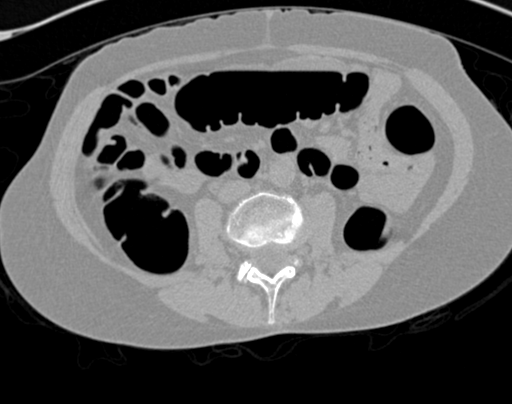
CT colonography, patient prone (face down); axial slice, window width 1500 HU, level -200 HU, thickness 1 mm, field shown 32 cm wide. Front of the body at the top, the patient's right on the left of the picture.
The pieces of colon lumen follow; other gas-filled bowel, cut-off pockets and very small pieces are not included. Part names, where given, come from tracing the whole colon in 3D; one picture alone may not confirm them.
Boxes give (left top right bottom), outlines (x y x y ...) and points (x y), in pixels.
Level: about 3 cm above the top of the iliac crests. The open lumen of the colon shows in 4 places.
Ascending colon near the hepatic flexure, on the patient's right, at outline (127 181 143 183 144 187 138 190 140 198 158 197 167 204 160 212 163 218 173 211 183 216 187 251 175 270 159 273 138 266 122 247 127 235 124 233 117 239 110 231 104 209 122 194): 3.5 cm wide, gas only. Transverse colon, across the midline, at (176 61 367 131): 3.8 cm wide, almost all gas. Descending colon, on the patient's left, at (344 207 384 249): 2.2 cm wide, no fluid. Transverse colon, on the patient's left, at (386 106 433 153): 2.6 cm wide, gas only.